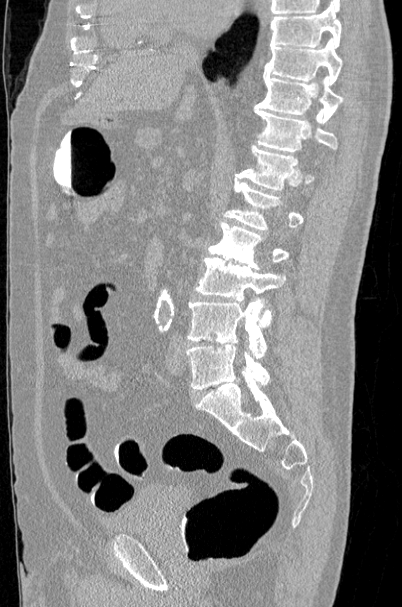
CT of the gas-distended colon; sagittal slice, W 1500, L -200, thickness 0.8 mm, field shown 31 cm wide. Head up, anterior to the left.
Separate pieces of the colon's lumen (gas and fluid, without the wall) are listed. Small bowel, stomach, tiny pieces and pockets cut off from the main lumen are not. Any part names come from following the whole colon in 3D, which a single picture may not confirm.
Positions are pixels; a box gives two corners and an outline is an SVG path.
The fluid lies against the front wall of the bowel, so the patient is prone.
The plane lies 1 cm right of the midline. 7 separate pieces of colon lumen.
| Part | Place | Width | Content |
| --- | --- | --- | --- |
| transverse colon | x1=53 y1=127 x2=114 y2=195 | 4.3 cm | fluid fills about 30%, contrast-tagged, about 970 HU, up to 18 mm deep, fluid at x1=53 y1=130 x2=76 y2=194 |
| sigmoid colon | x1=65 y1=398 x2=85 y2=439 | 1.5 cm | gas-filled, no fluid |
| sigmoid colon | x1=67 y1=444 x2=92 y2=470 | 1.6 cm | gas only |
| sigmoid colon | outline M94 462L107 475L114 474L119 476L133 489L130 498L112 511L102 509L95 503V495L101 485L100 481L94 484L89 491L83 490L78 484L81 472Z | 2.3 cm | gas-filled; some tagged residue lies along the wall |
| sigmoid colon | x1=114 y1=441 x2=146 y2=475 | 1.8 cm | about 10% fluid, tagged bright, near 1040 HU, up to 6 mm deep, fluid at x1=114 y1=442 x2=121 y2=459 |
| upper rectum or lowest sigmoid colon | x1=163 y1=435 x2=222 y2=471 | 2.6 cm | gas only |
| rectum | outline M237 469L245 470L274 492L277 511L272 524L240 556L190 558L183 517L194 506L219 493L247 487L248 482L231 479Z | 4.8 cm | a little fluid, tagged bright, near 740 HU, up to 5 mm deep, fluid at x1=182 y1=516 x2=187 y2=523 |